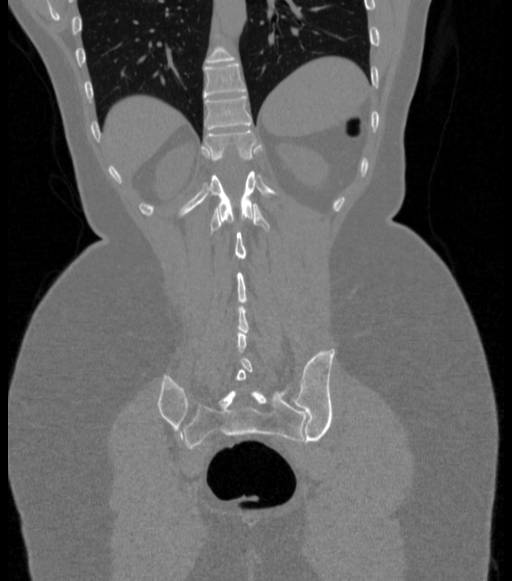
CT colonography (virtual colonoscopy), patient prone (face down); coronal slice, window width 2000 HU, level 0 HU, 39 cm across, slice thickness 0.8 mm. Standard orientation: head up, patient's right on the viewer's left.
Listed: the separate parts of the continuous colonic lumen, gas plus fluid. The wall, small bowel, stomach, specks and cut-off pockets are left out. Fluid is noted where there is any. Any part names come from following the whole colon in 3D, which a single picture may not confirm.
Boxes give (left top right bottom), outlines (x y x y ...) and points (x y), in pixels.
Colon lumen: 2 pieces.
1. Rectum near the sigmoid colon, near the midline: (207 442 295 507); 4.0 cm wide.
2. Descending colon near the splenic flexure, on the patient's left: (348 120 358 134); 0.7 cm wide.